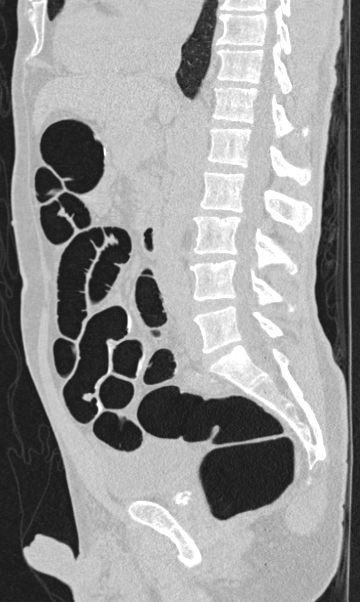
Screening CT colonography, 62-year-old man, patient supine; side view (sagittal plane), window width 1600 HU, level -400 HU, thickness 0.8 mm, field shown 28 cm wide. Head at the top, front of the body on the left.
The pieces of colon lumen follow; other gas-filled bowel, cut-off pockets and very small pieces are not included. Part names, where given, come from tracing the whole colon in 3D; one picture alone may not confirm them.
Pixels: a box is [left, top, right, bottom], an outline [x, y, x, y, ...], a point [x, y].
The plane lies in the midline. The open lumen of the colon shows in 4 places.
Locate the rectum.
[200, 437, 299, 519], 5.2 cm wide, under 5% fluid, untagged (30 HU), up to 5 mm deep, fluid at [293, 453, 299, 473].
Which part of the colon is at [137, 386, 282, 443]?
Sigmoid colon near the rectum, 3.8 cm wide, filled with gas.
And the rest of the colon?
Transverse colon, [41, 120, 103, 192], 4.1 cm wide, gas only.
Sigmoid colon, [93, 412, 141, 450], 2.1 cm wide, filled with gas.